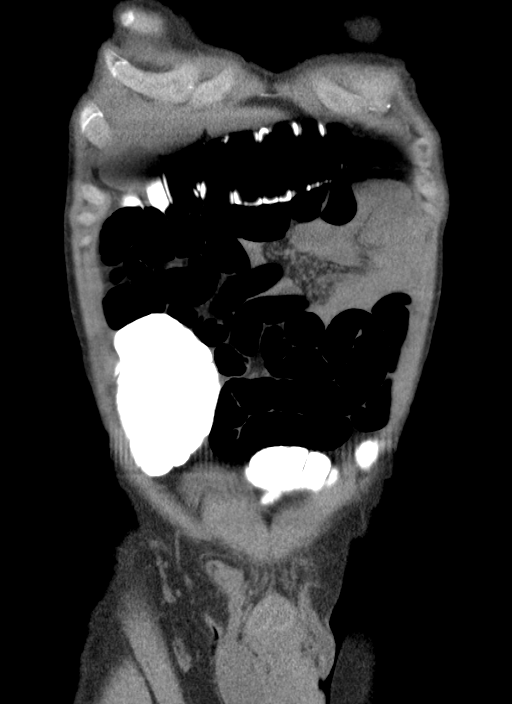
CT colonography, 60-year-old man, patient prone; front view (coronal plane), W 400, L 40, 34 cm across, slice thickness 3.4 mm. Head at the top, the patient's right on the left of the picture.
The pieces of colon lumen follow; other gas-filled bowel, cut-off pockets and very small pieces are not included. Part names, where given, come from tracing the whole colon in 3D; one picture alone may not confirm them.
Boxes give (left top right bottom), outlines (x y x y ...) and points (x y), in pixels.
The open lumen of the colon shows in 4 places.
Cecum, on the patient's right, at (115 314 219 474): 6.6 cm wide, filled with fluid, tagged (790 HU). Transverse colon, across the midline, at outline (282 123 313 123 339 131 347 146 354 149 352 155 346 157 332 178 273 203 214 202 199 192 188 203 169 199 164 209 150 202 148 188 162 182 184 157 186 160 193 152 228 136): 4.9 cm wide, both gas and fluid. Sigmoid colon, near the midline, at (247 447 330 489): 2.7 cm wide, fluid-filled, almost no gas, tagged bright, near 890 HU. Sigmoid colon, on the patient's left, at (359 444 373 464): 0.9 cm wide, fluid-filled, almost no gas, contrast-tagged, about 650 HU.